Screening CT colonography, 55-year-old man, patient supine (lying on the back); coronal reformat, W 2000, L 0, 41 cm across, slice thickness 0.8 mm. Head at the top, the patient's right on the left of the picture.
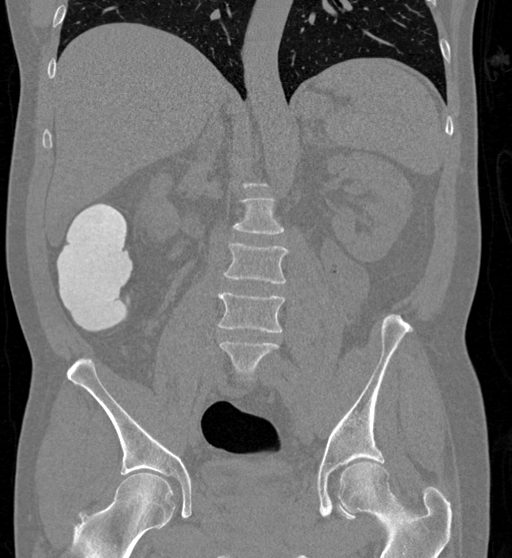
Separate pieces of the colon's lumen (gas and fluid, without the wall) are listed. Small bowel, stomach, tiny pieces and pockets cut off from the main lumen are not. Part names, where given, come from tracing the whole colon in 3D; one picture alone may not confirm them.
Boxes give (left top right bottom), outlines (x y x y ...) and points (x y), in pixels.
The open lumen of the colon shows in 2 places.
1. Colonic loop, on the patient's right: (58 204 131 330); 5.2 cm wide; fluid-filled, almost no gas, tagged (570 HU).
2. Colonic loop, near the midline: (201 401 278 452); 3.5 cm wide; no fluid.